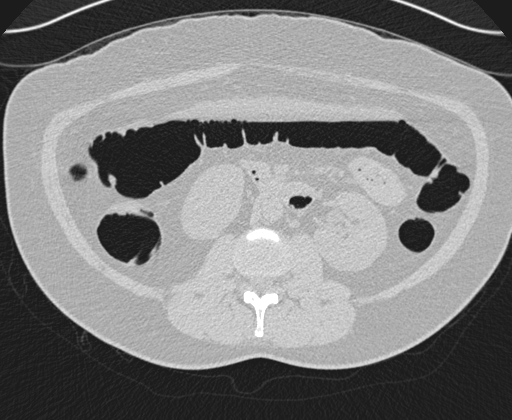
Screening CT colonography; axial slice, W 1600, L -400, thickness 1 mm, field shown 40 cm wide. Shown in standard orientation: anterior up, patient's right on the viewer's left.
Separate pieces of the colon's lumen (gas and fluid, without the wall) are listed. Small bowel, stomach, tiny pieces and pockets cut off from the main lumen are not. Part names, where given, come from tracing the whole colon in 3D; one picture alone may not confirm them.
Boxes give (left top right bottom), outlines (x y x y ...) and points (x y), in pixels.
Position: prone (face down), as the fluid layers on the front side.
The slice lies about 7 cm above the iliac crests. 5 separate pieces of colon lumen.
| Part | Side | Place | Width | Content |
| --- | --- | --- | --- | --- |
| cecum-ascending junction | on the patient's right | (71 166 85 177) | 0.7 cm | gas only |
| transverse colon | across the midline | outline (259 96 392 110 396 122 421 135 439 159 423 175 394 152 373 145 299 146 288 137 279 140 277 130 268 142 250 143 242 127 242 144 209 146 203 131 202 143 193 134 199 154 192 162 168 182 159 180 147 195 133 197 117 190 111 173 105 184 90 154 97 137 103 141 107 133 124 137 128 130 152 128 157 119 203 103) | 4.4 cm | about 25% fluid, not tagged, about 20 HU, up to 23 mm deep, fluid at (157 96 398 124) |
| ascending colon | on the patient's right | (97 214 159 263) | 3.3 cm | filled with gas |
| descending colon | on the patient's left | (399 219 433 251) | 2.3 cm | no fluid |
| transverse colon | on the patient's left | outline (444 165 453 166 457 173 464 175 468 179 468 186 464 191 459 190 457 192 459 198 450 206 443 210 427 211 419 206 417 200 425 184 431 184 438 177) | 2.3 cm | no fluid |